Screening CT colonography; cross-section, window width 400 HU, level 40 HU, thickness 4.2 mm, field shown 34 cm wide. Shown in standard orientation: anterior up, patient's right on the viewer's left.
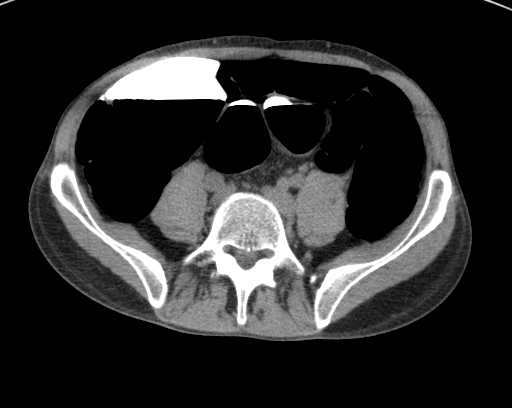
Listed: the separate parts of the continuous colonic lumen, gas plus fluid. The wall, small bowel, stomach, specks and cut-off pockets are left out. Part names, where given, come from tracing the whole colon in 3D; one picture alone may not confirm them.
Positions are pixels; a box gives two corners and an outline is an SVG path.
Patient prone (lying on the front): fluid settles along the front wall.
Height: about 3 cm below the iliac crests. 4 separate pieces of colon lumen.
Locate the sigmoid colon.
Near the midline, x1=205 y1=100 x2=268 y2=171, 3.6 cm wide, about 5% fluid, tagged (560 HU), up to 6 mm deep, fluid at x1=230 y1=100 x2=257 y2=108; on the patient's left, x1=265 y1=97 x2=323 y2=151, 2.9 cm wide, 10% of it is fluid, contrast-tagged, about 860 HU, up to 9 mm deep, fluid at x1=265 y1=97 x2=295 y2=109.
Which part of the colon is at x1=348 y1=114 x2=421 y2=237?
Junction of the sigmoid and descending colon, 4.0 cm wide, gas-filled, no fluid.
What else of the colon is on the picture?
Cecum near the ascending colon, on the patient's right, outline M177 58L213 62V77L224 98L203 138L179 164L170 167L143 153L136 156L166 173L167 180L153 188L157 193L155 200L141 216L118 217L96 198L88 176V167L95 159L90 155L82 162L79 158L80 130L97 103L115 109V101L106 95L119 80Z, 6.2 cm wide, fluid fills about 30%, tagged (940 HU), up to 34 mm deep, fluid at x1=106 y1=58 x2=224 y2=107.